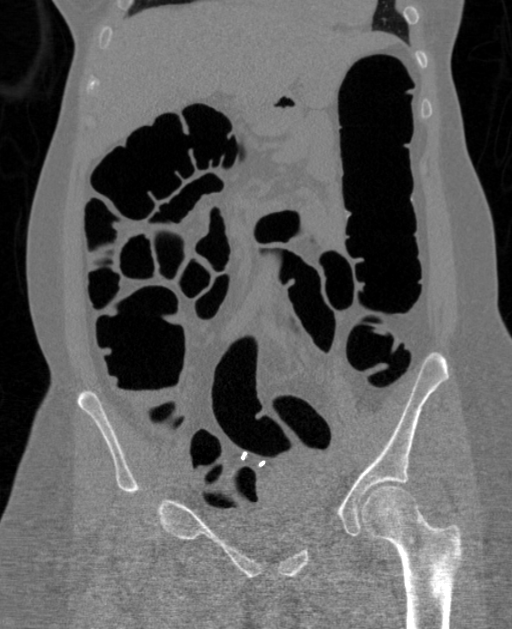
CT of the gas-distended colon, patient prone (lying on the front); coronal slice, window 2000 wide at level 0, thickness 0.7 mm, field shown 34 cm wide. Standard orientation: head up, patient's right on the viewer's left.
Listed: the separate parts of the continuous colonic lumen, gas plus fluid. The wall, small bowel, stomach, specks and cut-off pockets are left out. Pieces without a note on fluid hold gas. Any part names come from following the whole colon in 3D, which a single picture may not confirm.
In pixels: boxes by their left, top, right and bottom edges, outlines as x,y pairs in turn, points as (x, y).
Colon lumen: 7 pieces.
1. Transverse colon near the right colic (hepatic) flexure, on the patient's right: outline (194,104,206,105,229,122,230,130,225,137,233,137,237,149,232,163,224,166,224,152,215,166,209,158,207,167,199,168,191,146,186,151,193,168,191,174,184,178,175,169,173,173,180,184,162,198,148,189,146,194,153,206,144,217,124,215,92,185,95,169,116,147,125,147,132,133,151,127,161,115,176,115,181,132,188,135,183,110); 3.6 cm wide.
2. Cecum near the ascending colon, on the patient's right: (l=97, t=286, r=183, b=388); 4.8 cm wide.
3. Cecum, on the patient's right: (l=152, t=404, r=172, b=420); 0.8 cm wide.
4. Sigmoid colon near the rectum, near the midline: outline (245,338,252,339,255,345,254,390,261,406,253,416,256,421,262,417,270,419,288,443,287,448,274,454,240,446,225,432,214,411,215,371,230,347); 2.9 cm wide.
5. Sigmoid colon, on the patient's left: outline (284,397,304,401,322,419,329,431,329,439,325,447,308,445,281,417,274,403,277,399); 1.9 cm wide.
6. Splenic flexure running into the transverse colon, on the patient's left: (l=339, t=55, r=420, b=312); 4.7 cm wide.
7. Sigmoid-descending junction, on the patient's left: outline (361,325,371,327,369,330,374,334,384,337,390,335,391,355,400,345,409,353,409,361,403,372,385,385,373,384,370,377,388,369,389,363,380,361,359,369,349,361,347,354,349,337,353,329); 2.4 cm wide.